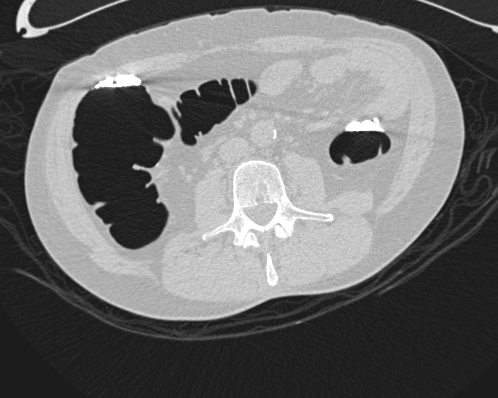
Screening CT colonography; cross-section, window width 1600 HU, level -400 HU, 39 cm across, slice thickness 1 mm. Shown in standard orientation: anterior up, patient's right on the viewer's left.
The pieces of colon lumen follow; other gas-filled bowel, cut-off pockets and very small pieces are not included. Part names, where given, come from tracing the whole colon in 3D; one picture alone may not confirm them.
Boxes give (left top right bottom), outlines (x y x y ...) and points (x y), in pixels.
Position: prone (lying on the front), as the fluid layers on the front side.
The slice lies about 2 cm above the iliac crests. 4 separate pieces of colon lumen.
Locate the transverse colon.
On the patient's right, outline (222 79 227 82 234 108 205 133 199 130 194 134 194 143 185 143 181 135 182 128 173 112 179 118 182 116 177 106 178 102 180 104 183 102 181 95 193 90 199 97 201 85 210 81 216 81 221 85), 2.6 cm wide, gas only; near the midline, (231 79 248 103), 1.0 cm wide, no fluid.
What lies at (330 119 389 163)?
Descending colon, 3.0 cm wide, about 20% fluid, tagged bright, near 2050 HU, up to 11 mm deep, fluid at (345 119 383 132).
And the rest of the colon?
Stretch from the ascending colon to the cecum, on the patient's right, (73 74 174 248), 6.3 cm wide, about 5% fluid, contrast-tagged, about 2280 HU, up to 13 mm deep, fluid at (94 74 140 90).